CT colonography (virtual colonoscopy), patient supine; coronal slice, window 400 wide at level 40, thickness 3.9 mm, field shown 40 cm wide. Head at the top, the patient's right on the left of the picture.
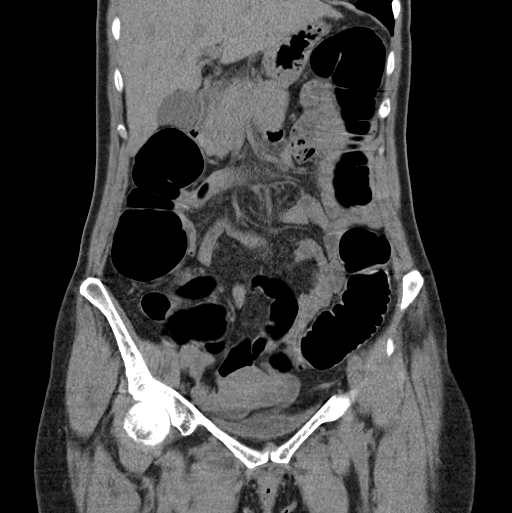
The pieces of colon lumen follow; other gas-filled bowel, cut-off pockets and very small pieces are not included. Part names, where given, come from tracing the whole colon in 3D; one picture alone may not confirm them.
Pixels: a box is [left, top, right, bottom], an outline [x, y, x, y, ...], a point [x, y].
Colon lumen: 11 pieces.
1. Ascending colon, on the patient's right: [112, 211, 184, 280]; 5.1 cm wide; no fluid.
2. Ascending colon near the hepatic flexure, on the patient's right: outline [135, 190, 141, 190, 152, 196, 167, 200, 170, 202, 171, 205, 168, 207, 164, 207, 131, 204, 129, 202, 129, 198]; 1.2 cm wide; filled with gas.
3. Hepatic flexure, on the patient's right: [134, 129, 202, 197]; 3.6 cm wide; filled with gas.
4. Cecum, on the patient's right: [161, 307, 228, 337]; 2.3 cm wide; part gas, part fluid.
5. Cecum, on the patient's right: [192, 281, 209, 293]; 0.8 cm wide; no fluid.
6. Sigmoid colon near the descending colon, on the patient's left: outline [381, 273, 385, 276, 388, 300, 384, 303, 384, 311, 378, 313, 380, 322, 374, 323, 374, 330, 335, 363, 323, 368, 314, 366, 303, 350, 303, 341, 315, 330, 317, 319, 325, 312, 336, 318, 334, 308, 347, 305, 343, 296, 349, 289, 351, 277]; 3.0 cm wide; filled with gas.
7. Left colic (splenic) flexure, on the patient's left: [312, 29, 383, 88]; 3.1 cm wide; gas only.
8. Descending colon, on the patient's left: [337, 154, 369, 203]; 1.6 cm wide; gas-filled, no fluid.
9. Descending colon near the left colic (splenic) flexure, on the patient's left: [339, 91, 373, 118]; 2.0 cm wide; filled with gas.
10. Sigmoid-descending junction, on the patient's left: [340, 228, 388, 262]; 2.6 cm wide; gas-filled, no fluid.
11. Descending colon, on the patient's left: [353, 123, 364, 131]; 0.7 cm wide; filled with gas.